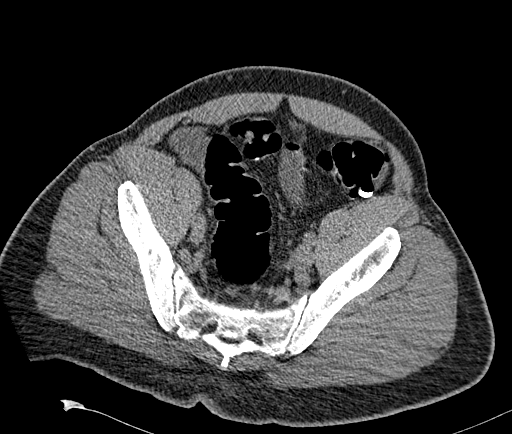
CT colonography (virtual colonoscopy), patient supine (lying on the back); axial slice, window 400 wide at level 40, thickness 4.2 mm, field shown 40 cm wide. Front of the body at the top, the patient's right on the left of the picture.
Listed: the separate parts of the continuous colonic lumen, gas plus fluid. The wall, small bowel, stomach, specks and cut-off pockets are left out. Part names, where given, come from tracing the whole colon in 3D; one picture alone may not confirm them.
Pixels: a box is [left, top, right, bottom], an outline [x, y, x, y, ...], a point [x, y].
The slice lies about 9 cm below the iliac crests. Colon lumen: 4 pieces.
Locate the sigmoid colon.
Sigmoid colon near the rectum, near the midline, outline [220, 137, 238, 154, 237, 160, 227, 160, 226, 165, 242, 169, 241, 176, 255, 181, 260, 189, 251, 192, 251, 198, 261, 196, 267, 201, 267, 226, 253, 234, 256, 238, 266, 235, 267, 260, 249, 278, 228, 273, 214, 255, 219, 225, 227, 222, 225, 217, 216, 216, 216, 207, 232, 202, 228, 196, 214, 197, 211, 191, 214, 184, 206, 178, 209, 147], 3.5 cm wide, gas only; near the midline, outline [259, 122, 267, 123, 270, 127, 269, 129, 265, 129, 260, 133, 260, 143, 262, 145, 265, 145, 270, 141, 270, 139, 273, 136, 277, 136, 279, 138, 279, 145, 276, 149, 272, 151, 266, 151, 258, 155, 251, 155, 247, 153, 247, 148, 248, 146, 252, 146, 255, 143, 257, 137, 250, 126, 253, 123], 0.9 cm wide, gas-filled, no fluid; on the patient's left, [322, 155, 330, 166], 0.6 cm wide, filled with gas; on the patient's left, outline [342, 143, 349, 146, 349, 157, 351, 159, 358, 155, 356, 146, 359, 144, 371, 147, 381, 153, 381, 163, 375, 174, 373, 171, 368, 172, 369, 182, 372, 187, 371, 195, 367, 197, 360, 195, 356, 181, 346, 184, 345, 176, 341, 173, 333, 152, 334, 148], 1.8 cm wide, about 5% fluid, tagged (1330 HU), up to 11 mm deep, fluid at [358, 184, 372, 197].